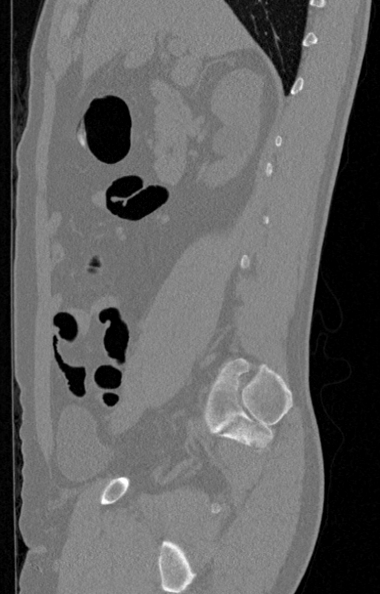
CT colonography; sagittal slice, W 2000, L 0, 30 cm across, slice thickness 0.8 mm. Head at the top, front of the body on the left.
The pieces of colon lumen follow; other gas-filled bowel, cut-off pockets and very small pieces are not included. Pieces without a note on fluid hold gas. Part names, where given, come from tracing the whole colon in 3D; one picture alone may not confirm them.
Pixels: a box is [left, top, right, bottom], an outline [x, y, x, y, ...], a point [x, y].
Patient prone (face down): fluid settles along the front wall.
The plane lies 4 cm right of the midline. Colon lumen: one piece.
| Part | Place | Width | Content |
| --- | --- | --- | --- |
| transverse colon | [77, 96, 130, 163] | 3.7 cm | about 5% fluid, near 110 HU, up to 9 mm deep, fluid at [77, 121, 88, 146] |